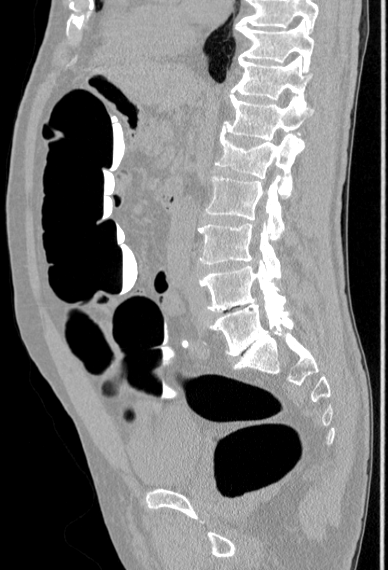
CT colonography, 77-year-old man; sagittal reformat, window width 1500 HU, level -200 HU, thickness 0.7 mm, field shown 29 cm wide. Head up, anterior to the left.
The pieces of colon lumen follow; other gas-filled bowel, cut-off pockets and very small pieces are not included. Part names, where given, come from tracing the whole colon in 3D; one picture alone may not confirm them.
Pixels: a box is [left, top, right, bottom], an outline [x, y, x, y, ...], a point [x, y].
The fluid lies against the posterior wall of the bowel, so the patient is supine.
The plane lies 1 cm right of the midline. The open lumen of the colon shows in 5 places.
1. Transverse colon: [42, 89, 137, 302]; 5.0 cm wide; fluid fills about 10%, contrast-tagged, about 1260 HU, fluid at outline [110, 115, 115, 116, 120, 125, 124, 149, 118, 165, 110, 171, 114, 183, 113, 190, 108, 195, 111, 200, 111, 211, 106, 218, 102, 219, 104, 180, 101, 169, 108, 170, 112, 164, 113, 136] and [116, 227, 137, 293].
2. Sigmoid colon: outline [73, 310, 81, 312, 97, 325, 112, 353, 109, 363, 100, 373, 90, 372, 84, 362, 72, 351, 67, 341, 66, 324]; 2.5 cm wide; gas only.
3. Cecum near the ascending colon: outline [134, 296, 153, 302, 166, 324, 166, 342, 149, 348, 162, 350, 166, 347, 171, 355, 164, 359, 161, 350, 160, 358, 150, 373, 162, 387, 164, 385, 174, 393, 170, 396, 133, 386, 127, 378, 126, 354, 114, 338, 113, 318, 117, 307]; 3.7 cm wide; 5% of it is fluid, tagged bright, near 1010 HU, up to 10 mm deep, fluid at [162, 321, 167, 344], [161, 347, 171, 359] and [161, 385, 174, 396].
4. Rectosigmoid region: [184, 375, 280, 420]; 3.3 cm wide; gas-filled, no fluid.
5. Rectum: [214, 425, 300, 497]; 4.6 cm wide; gas-filled, no fluid.